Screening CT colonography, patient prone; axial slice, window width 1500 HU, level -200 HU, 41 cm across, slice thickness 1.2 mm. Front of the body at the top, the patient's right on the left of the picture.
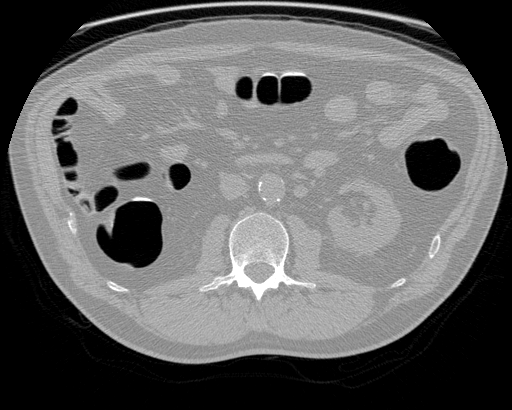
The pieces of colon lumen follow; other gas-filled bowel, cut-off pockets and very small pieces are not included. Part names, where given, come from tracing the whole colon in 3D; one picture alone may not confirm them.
Boxes give (left top right bottom), outlines (x y x y ...) and points (x y), in pixels.
The slice lies about 9 cm above the top of the iliac crests. Colon lumen: 5 pieces.
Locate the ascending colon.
On the patient's right, (97 197 161 266), 3.9 cm wide, a little fluid, tagged (610 HU), up to 4 mm deep, fluid at (132 197 149 201).
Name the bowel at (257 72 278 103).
Transverse colon, 1.6 cm wide, about 5% fluid, tagged (480 HU), up to 4 mm deep, fluid at (264 72 274 76).
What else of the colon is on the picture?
Transverse colon, near the midline, (236 77 251 98), 1.2 cm wide, gas only.
Transverse colon, on the patient's left, (281 72 310 102), 2.2 cm wide, fluid fills about 15%, tagged (470 HU), up to 6 mm deep, fluid at (281 72 304 78).
Descending colon, on the patient's left, (406 138 459 189), 3.8 cm wide, no fluid.